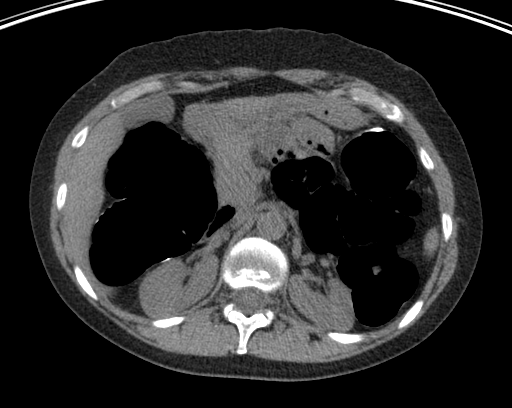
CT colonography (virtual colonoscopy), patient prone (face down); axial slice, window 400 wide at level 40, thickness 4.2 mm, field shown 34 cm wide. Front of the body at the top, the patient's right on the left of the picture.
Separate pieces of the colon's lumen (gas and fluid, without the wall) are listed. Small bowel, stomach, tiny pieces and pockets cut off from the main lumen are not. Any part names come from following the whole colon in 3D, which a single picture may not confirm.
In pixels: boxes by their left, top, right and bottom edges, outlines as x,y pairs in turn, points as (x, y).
The slice lies about 13 cm above the top of the iliac crests. The open lumen of the colon shows in 4 places.
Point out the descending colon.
On the patient's left, outline (360,249,378,250,383,252,384,255,379,259,369,262,367,265,369,272,366,276,350,285,341,275,339,270,340,261,348,252), 1.8 cm wide, no fluid; on the patient's left, outline (396,260,408,264,413,269,416,280,412,291,386,320,377,324,362,321,356,312,353,292,366,282,379,277), 2.8 cm wide, gas-filled, no fluid.
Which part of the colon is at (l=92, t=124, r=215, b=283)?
Transverse colon running into the right colic (hepatic) flexure, 5.2 cm wide, gas only.
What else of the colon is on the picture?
Transverse colon near the splenic flexure, on the patient's left, (l=343, t=133, r=414, b=197), 3.3 cm wide, filled with gas.